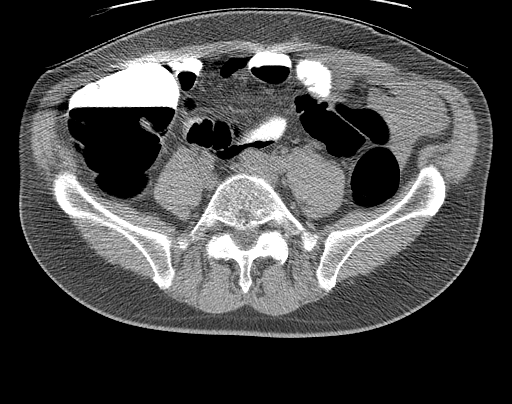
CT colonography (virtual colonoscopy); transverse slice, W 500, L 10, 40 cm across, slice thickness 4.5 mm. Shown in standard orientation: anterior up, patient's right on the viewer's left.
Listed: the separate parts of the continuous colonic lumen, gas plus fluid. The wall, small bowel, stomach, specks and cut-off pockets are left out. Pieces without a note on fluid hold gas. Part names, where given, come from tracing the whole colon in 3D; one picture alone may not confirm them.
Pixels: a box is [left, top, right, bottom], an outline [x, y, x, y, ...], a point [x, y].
Position: prone, as the fluid layers on the front side.
Level: about 3 cm below the iliac crests. 3 separate pieces of colon lumen.
1. Ascending colon running into the cecum, on the patient's right: [70, 68, 175, 171]; 4.4 cm wide; 45% of it is fluid, contrast-tagged, about 820 HU, up to 34 mm deep, fluid at [70, 68, 175, 110].
2. Ascending colon, on the patient's right: [100, 176, 143, 193]; 1.2 cm wide.
3. Junction of the sigmoid and descending colon, on the patient's left: [351, 149, 398, 204]; 3.3 cm wide.